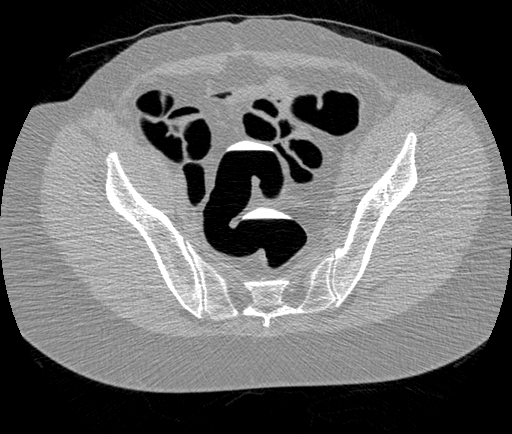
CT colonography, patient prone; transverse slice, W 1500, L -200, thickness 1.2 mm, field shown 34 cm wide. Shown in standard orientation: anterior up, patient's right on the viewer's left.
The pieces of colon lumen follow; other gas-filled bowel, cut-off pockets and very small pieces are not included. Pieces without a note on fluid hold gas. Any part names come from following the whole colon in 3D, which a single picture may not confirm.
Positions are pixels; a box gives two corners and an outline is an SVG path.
The slice lies about 8 cm below the top of the iliac crests. Colon lumen: 2 pieces.
Sigmoid colon, across the midline, at outline M240 142L271 148L282 181L277 193L268 197L260 187L261 179L252 174L248 200L227 225L235 229L245 215L269 209L289 216L306 236L303 244L277 266L269 265L263 247L237 256L216 249L204 231L203 211L216 185L219 165L228 148Z: 2.7 cm wide, 10% of it is fluid, contrast-tagged, about 1110 HU, up to 8 mm deep, fluid at x1=228 y1=142 x2=271 y2=151 and x1=243 y1=209 x2=291 y2=220. Sigmoid colon, on the patient's left, at x1=293 y1=91 x2=357 y2=134: 2.4 cm wide.